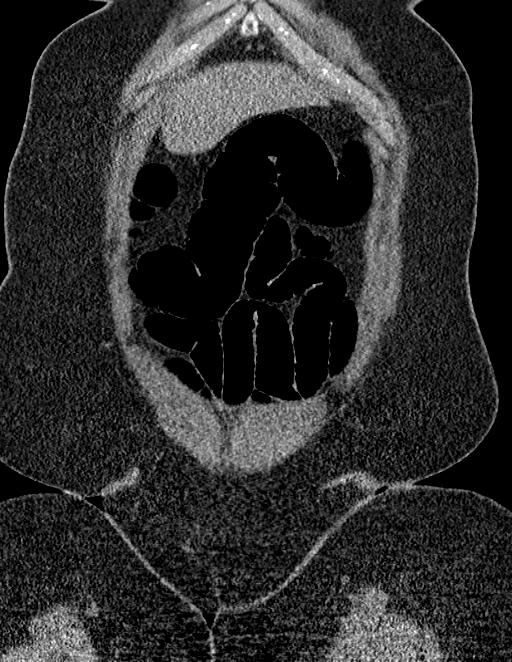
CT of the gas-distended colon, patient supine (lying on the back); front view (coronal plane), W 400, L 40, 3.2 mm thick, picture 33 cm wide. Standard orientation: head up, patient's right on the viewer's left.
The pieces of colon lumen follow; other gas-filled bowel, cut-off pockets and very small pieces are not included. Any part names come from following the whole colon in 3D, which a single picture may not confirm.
In pixels: boxes by their left, top, right and bottom edges, outlines as x,y pairs in turn, points as (x, y).
2 separate pieces of colon lumen.
1. Colonic loop, across the midline: outline (276,116,295,119,316,134,337,182,348,176,340,166,351,149,360,153,368,178,360,214,343,224,304,218,285,200,279,156,269,152,265,157,274,180,267,182,278,200,250,241,238,292,228,306,218,316,201,318,169,307,164,311,158,300,147,302,132,273,139,274,143,256,162,247,183,252,202,277,188,244,192,219,209,200,206,176,235,133); 4.0 cm wide; no fluid.
2. Colonic loop, on the patient's right: (l=136, t=167, r=173, b=204); 2.1 cm wide; gas only.